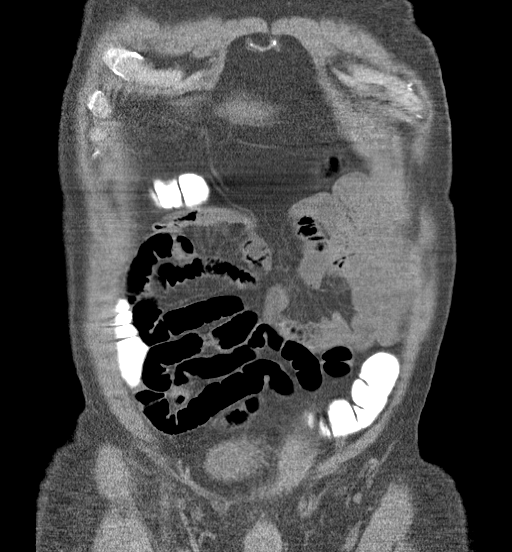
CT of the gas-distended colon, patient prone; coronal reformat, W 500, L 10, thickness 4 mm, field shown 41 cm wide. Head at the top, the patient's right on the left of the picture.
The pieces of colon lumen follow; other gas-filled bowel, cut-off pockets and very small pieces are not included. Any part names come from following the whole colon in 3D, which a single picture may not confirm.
Positions are pixels; a box gives two corners and an outline is an SVG path.
3 separate pieces of colon lumen.
1. Cecum, on the patient's right: outline M120 300L125 301L129 306L127 310L131 315L129 323L136 331L134 336L146 347L140 366V375L135 384H130L127 381L120 368L118 343L128 339L127 337L118 336L117 333L116 317L120 312L116 305Z; 2.1 cm wide; filled with fluid, tagged bright, near 860 HU.
2. Transverse colon, on the patient's right: x1=155 y1=174 x2=207 y2=206; 2.3 cm wide; filled with fluid, contrast-tagged, about 940 HU.
3. Sigmoid colon, on the patient's left: outline M380 353L391 356L397 364L396 376L383 404L367 424L348 431H335L330 415L331 407L336 402L357 405L353 395L354 385L361 379L364 364Z; 2.7 cm wide; fluid-filled, almost no gas, contrast-tagged, about 1120 HU.